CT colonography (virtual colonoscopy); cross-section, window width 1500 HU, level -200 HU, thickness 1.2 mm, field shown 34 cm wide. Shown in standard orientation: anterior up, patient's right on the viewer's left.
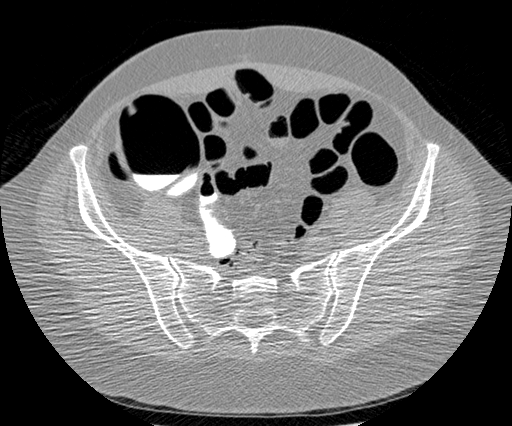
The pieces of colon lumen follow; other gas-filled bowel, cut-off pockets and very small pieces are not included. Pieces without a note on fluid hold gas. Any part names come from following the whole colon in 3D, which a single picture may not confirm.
In pixels: boxes by their left, top, right and bottom edges, outlines as x,y pairs in turn, points as (x, y).
The fluid lies against the posterior wall of the bowel, so the patient is supine.
The slice lies about 6 cm below the top of the iliac crests. The open lumen of the colon shows in 3 places.
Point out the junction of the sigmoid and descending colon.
On the patient's left, (l=352, t=133, r=396, b=185), 2.7 cm wide.
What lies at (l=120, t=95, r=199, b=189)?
Cecum, 4.7 cm wide, fluid fills about 10%, tagged bright, near 1050 HU, up to 13 mm deep, fluid at (l=133, t=171, r=181, b=189).
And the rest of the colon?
Cecum near the ascending colon, on the patient's right, (l=109, t=154, r=125, b=179), 0.6 cm wide.